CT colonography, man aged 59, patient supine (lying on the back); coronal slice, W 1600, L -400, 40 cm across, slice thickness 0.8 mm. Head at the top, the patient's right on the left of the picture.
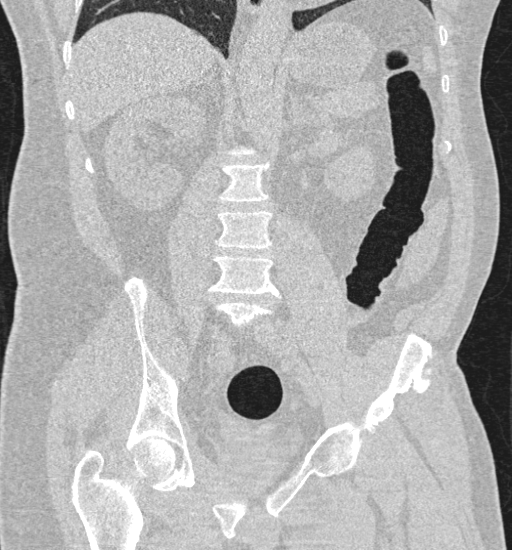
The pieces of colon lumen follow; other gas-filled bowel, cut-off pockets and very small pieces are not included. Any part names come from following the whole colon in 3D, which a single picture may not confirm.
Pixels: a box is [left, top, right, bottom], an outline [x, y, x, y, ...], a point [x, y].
The open lumen of the colon shows in 3 places.
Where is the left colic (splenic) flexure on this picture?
On the patient's left, [387, 53, 406, 69], 1.2 cm wide, gas-filled, no fluid.
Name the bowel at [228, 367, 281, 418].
Rectosigmoid region, 3.9 cm wide, gas only.
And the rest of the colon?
Descending colon near the sigmoid colon, on the patient's left, outline [404, 72, 416, 76, 417, 86, 429, 103, 433, 121, 430, 178, 419, 208, 421, 223, 401, 246, 396, 264, 377, 284, 378, 295, 364, 307, 348, 298, 346, 278, 358, 264, 357, 256, 372, 220, 386, 208, 383, 203, 395, 175, 403, 169, 396, 161, 387, 86, 391, 77], 3.2 cm wide, gas only.